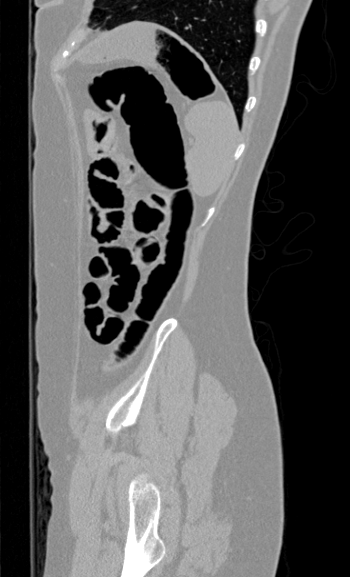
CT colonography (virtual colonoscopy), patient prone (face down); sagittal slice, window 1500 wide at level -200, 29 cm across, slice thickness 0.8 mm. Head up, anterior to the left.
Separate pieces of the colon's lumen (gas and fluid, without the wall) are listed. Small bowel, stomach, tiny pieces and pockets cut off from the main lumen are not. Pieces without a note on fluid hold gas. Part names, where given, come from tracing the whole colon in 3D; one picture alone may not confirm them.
Pixels: a box is [left, top, right, bottom], an outline [x, y, x, y, ...], a point [x, y].
The plane lies 11 cm left of the midline. 3 separate pieces of colon lumen.
| Part | Place | Width |
| --- | --- | --- |
| colonic loop | outline [129, 67, 140, 67, 151, 74, 163, 90, 164, 102, 172, 108, 183, 150, 186, 184, 182, 187, 162, 184, 138, 161, 131, 144, 131, 126, 121, 114, 126, 94, 122, 92, 117, 103, 106, 98, 104, 102, 110, 109, 105, 110, 90, 93, 95, 77] | 4.2 cm |
| colonic loop | outline [134, 321, 144, 322, 147, 324, 147, 327, 145, 328, 138, 343, 129, 352, 125, 353, 123, 356, 120, 356, 118, 352, 121, 351, 120, 348, 122, 344, 126, 341, 125, 336, 127, 330, 130, 327, 131, 323] | 1.3 cm |
| colonic loop | outline [184, 189, 189, 193, 192, 208, 184, 233, 180, 267, 152, 318, 143, 319, 136, 312, 143, 298, 142, 289, 148, 282, 151, 272, 166, 263, 172, 205, 176, 193] | 2.0 cm |